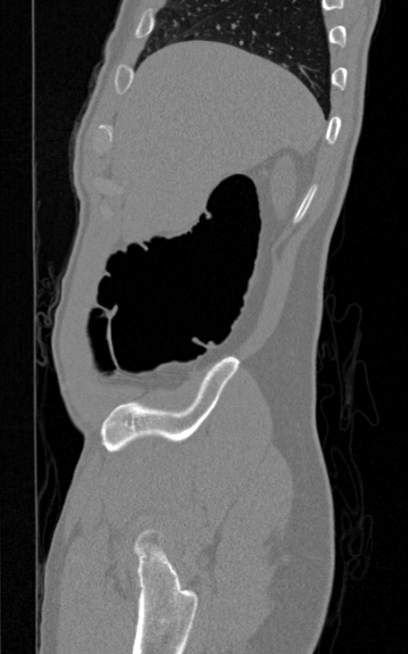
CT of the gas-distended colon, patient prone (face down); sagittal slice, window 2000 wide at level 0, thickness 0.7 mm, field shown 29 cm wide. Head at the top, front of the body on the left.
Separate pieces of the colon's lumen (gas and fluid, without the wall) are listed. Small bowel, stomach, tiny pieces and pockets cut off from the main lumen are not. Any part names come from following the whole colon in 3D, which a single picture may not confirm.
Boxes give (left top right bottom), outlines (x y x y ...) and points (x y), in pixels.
The plane lies 10 cm right of the midline. One piece of colon lumen.
| Part | Place | Width | Content |
| --- | --- | --- | --- |
| colon | outline (238 174 248 177 254 185 260 224 242 305 229 332 217 344 212 339 204 342 193 336 190 340 205 350 189 360 161 362 147 370 122 369 114 352 111 327 119 307 115 303 108 308 98 302 99 284 104 276 111 275 106 269 109 258 118 251 125 254 133 243 147 251 144 242 155 237 169 240 191 233 202 214 206 220 212 217 207 208 212 192 228 177) | 7.1 cm | no fluid |